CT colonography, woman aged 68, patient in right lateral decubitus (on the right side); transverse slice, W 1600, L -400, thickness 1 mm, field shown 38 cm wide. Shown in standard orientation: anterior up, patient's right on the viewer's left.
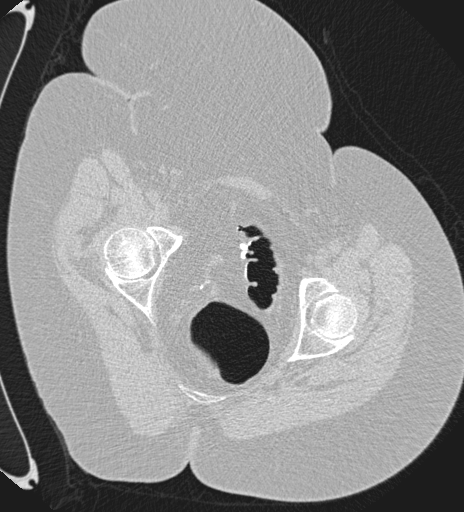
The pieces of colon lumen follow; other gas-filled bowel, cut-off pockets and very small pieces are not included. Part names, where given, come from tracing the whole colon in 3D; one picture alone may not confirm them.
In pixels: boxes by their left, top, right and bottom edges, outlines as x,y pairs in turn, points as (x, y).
The slice lies about 12 cm below the iliac crests. 3 separate pieces of colon lumen.
| Part | Side | Place | Width | Content |
| --- | --- | --- | --- | --- |
| rectum | near the midline | (l=191, t=302, r=268, b=383) | 4.6 cm | gas only |
| sigmoid colon | near the midline | (l=242, t=226, r=261, b=236) | 0.7 cm | no fluid |
| sigmoid colon | near the midline | (l=246, t=238, r=277, b=307) | 1.7 cm | gas, with bright residue at its wall |
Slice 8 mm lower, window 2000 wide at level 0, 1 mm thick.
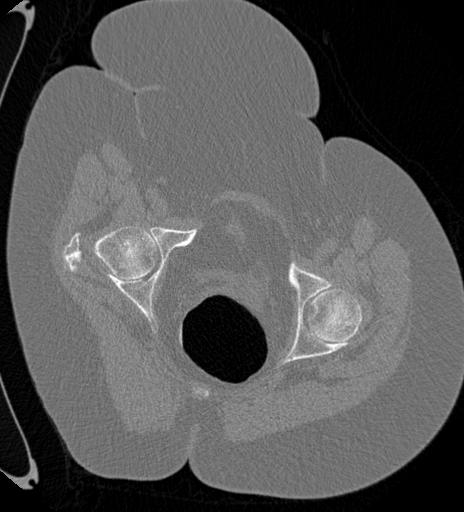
The open lumen of the colon shows in one place.
| Part | Side | Place | Width | Content |
| --- | --- | --- | --- | --- |
| rectum | near the midline | (l=183, t=295, r=266, b=382) | 5.9 cm | gas-filled, no fluid |
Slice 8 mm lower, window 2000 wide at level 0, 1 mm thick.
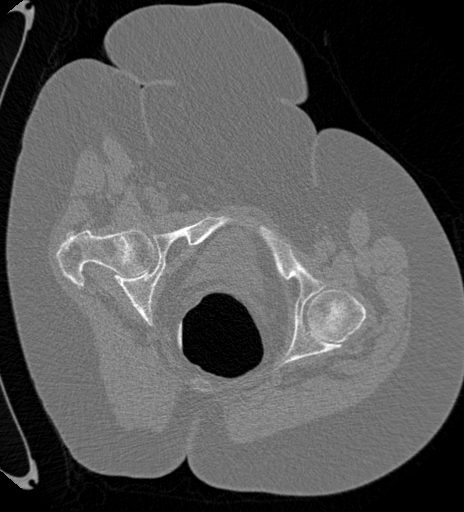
The open lumen of the colon shows in 2 places.
| Part | Side | Place | Width | Content |
| --- | --- | --- | --- | --- |
| colon | on the patient's right | (l=177, t=322, r=181, b=348) | 0.4 cm | fluid for the most part |
| rectum | near the midline | (l=183, t=293, r=262, b=377) | 5.9 cm | gas only |